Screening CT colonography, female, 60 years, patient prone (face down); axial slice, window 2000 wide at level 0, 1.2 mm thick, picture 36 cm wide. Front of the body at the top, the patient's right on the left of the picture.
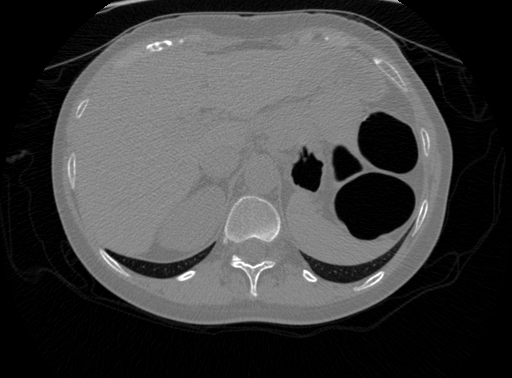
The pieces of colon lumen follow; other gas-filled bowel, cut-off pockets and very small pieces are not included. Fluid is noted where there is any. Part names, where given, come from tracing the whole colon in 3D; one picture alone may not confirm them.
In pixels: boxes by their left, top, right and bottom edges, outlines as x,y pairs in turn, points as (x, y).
Height: about 15 cm above the iliac crests. 3 separate pieces of colon lumen.
1. Left colic (splenic) flexure, on the patient's left: (l=333, t=147, r=360, b=179); 1.5 cm wide.
2. Descending colon, on the patient's left: (l=335, t=173, r=414, b=239); 4.3 cm wide.
3. Left colic (splenic) flexure, on the patient's left: (l=358, t=113, r=417, b=172); 3.5 cm wide.